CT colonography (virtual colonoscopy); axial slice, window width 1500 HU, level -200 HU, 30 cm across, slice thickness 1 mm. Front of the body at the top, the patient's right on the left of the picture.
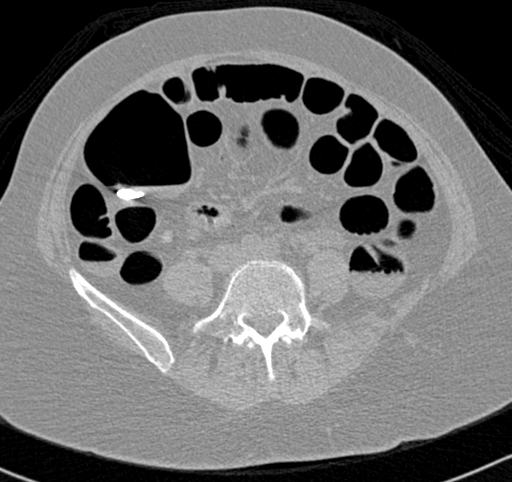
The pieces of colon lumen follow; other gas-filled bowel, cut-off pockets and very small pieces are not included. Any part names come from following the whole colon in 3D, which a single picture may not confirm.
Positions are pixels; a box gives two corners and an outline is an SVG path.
Patient supine (lying on the back): fluid settles along the posterior wall.
Height: about 1 cm below the top of the iliac crests. The open lumen of the colon shows in 4 places.
| Part | Side | Place | Width | Content |
| --- | --- | --- | --- | --- |
| cecum | on the patient's right | x1=84 y1=91 x2=190 y2=199 | 5.5 cm | 10% of it is fluid, about 150 HU, up to 10 mm deep, fluid at x1=113 y1=183 x2=187 y2=199 |
| transverse colon | near the midline | x1=263 y1=110 x2=297 y2=147 | 1.8 cm | gas-filled, no fluid |
| sigmoid-descending junction | on the patient's left | x1=349 y1=247 x2=402 y2=296 | 1.8 cm | 60% of it is fluid, untagged (10 HU), up to 16 mm deep, fluid at x1=349 y1=270 x2=402 y2=296 |
| sigmoid-descending junction | on the patient's left | x1=400 y1=221 x2=413 y2=235 | 0.7 cm | no fluid |